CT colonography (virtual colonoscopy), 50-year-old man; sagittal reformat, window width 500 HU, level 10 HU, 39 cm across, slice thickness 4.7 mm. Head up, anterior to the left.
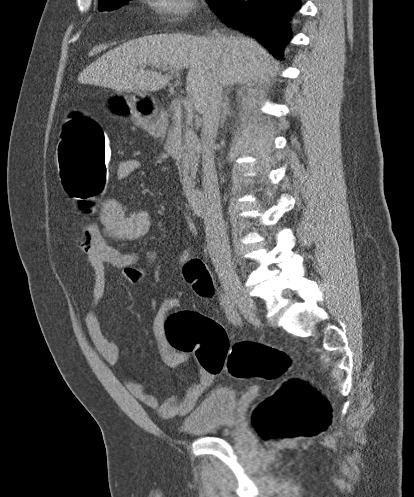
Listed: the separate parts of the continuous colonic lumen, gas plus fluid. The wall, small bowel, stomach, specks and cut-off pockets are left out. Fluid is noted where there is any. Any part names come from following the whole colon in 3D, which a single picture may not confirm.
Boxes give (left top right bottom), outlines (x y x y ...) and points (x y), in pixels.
The fluid lies against the posterior wall of the bowel, so the patient is supine (face up).
The plane lies 3 cm right of the midline. The open lumen of the colon shows in 4 places.
| Part | Place | Width | Content |
| --- | --- | --- | --- |
| loop of colon | (58 118 109 198) | 4.8 cm | 5% of it is fluid, tagged (780 HU), up to 6 mm deep, fluid at (104 135 109 165) |
| loop of colon | outline (186 311 198 313 222 328 227 347 221 368 217 372 208 370 198 359 196 352 203 345 201 341 195 342 191 350 184 350 174 346 169 340 166 330 167 321 173 315) | 3.2 cm | gas |
| loop of colon | (228 342 289 378) | 3.2 cm | gas |
| loop of colon | (253 383 330 437) | 4.6 cm | gas |